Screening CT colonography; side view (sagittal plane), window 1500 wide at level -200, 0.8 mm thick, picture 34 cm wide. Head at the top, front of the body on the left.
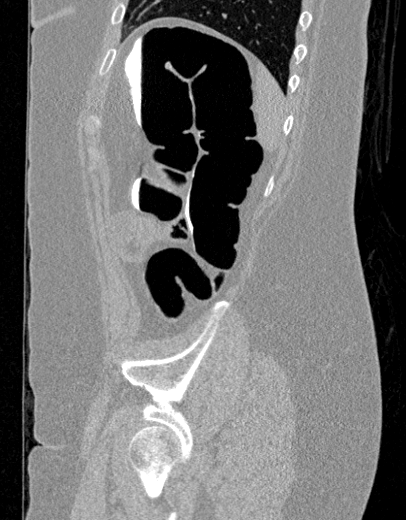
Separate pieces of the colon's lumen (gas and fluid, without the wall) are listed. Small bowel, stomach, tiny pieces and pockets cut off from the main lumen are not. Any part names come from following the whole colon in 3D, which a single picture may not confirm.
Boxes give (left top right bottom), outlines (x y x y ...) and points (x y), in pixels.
Position: prone (face down), as the fluid layers on the front side.
The plane lies 9 cm left of the midline. The open lumen of the colon shows in 4 places.
1. Loop of colon: outline (176 27 235 48 250 79 255 134 243 138 257 142 262 159 241 202 226 204 238 217 228 268 197 252 185 213 198 162 209 154 200 145 206 131 196 126 192 91 207 64 187 78 170 60 163 64 187 83 192 121 181 133 192 135 197 153 186 171 155 159 155 151 166 147 150 142 138 124 125 74 138 38 154 28); 4.7 cm wide; about 5% fluid, tagged (1090 HU), up to 17 mm deep, fluid at (124 37 144 127) and (185 204 193 228).
2. Loop of colon: outline (136 179 144 179 146 184 178 197 181 201 181 206 177 214 170 219 164 220 160 219 153 212 138 210 134 206 131 196 132 185); 2.2 cm wide; 20% of it is fluid, contrast-tagged, about 970 HU, up to 9 mm deep, fluid at (131 179 141 209).
3. Loop of colon: outline (168 248 181 249 190 256 208 278 210 286 210 295 201 299 188 290 182 279 175 275 174 281 180 288 183 301 180 312 175 316 169 316 163 311 155 301 146 280 150 258); 2.5 cm wide; filled with gas.
4. Loop of colon: (165 170 185 181); 0.6 cm wide; filled with gas.